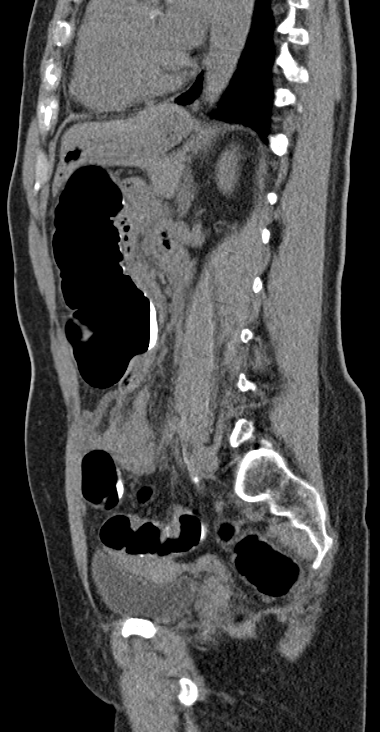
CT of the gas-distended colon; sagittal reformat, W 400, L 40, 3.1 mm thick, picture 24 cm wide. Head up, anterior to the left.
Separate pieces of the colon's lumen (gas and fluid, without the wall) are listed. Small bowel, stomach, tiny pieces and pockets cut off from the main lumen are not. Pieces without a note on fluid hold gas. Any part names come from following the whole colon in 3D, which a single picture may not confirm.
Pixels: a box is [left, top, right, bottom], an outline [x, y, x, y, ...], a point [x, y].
Patient supine (face up): fluid settles along the posterior wall.
The plane lies 3 cm left of the midline. Colon lumen: 5 pieces.
Transverse colon near the splenic flexure at outline [84, 169, 101, 171, 118, 192, 118, 208, 107, 216, 116, 230, 114, 236, 118, 237, 116, 264, 120, 274, 127, 276, 152, 303, 156, 322, 153, 345, 133, 353, 120, 377, 101, 387, 88, 382, 75, 355, 76, 346, 90, 346, 99, 329, 76, 314, 81, 306, 68, 304, 63, 270, 54, 246, 61, 197, 74, 175]: 3.9 cm wide, under 5% fluid, contrast-tagged, about 1040 HU, up to 6 mm deep, fluid at [147, 305, 156, 348]. Sigmoid colon at [83, 452, 113, 499]: 1.9 cm wide. Sigmoid colon at outline [115, 517, 126, 518, 127, 531, 130, 536, 138, 534, 142, 527, 149, 523, 157, 531, 157, 548, 151, 551, 147, 547, 142, 552, 129, 552, 128, 545, 125, 543, 119, 547, 114, 547, 106, 543, 102, 539, 101, 531, 106, 523]: 1.6 cm wide. Sigmoid colon at outline [181, 517, 195, 518, 198, 522, 198, 535, 196, 542, 190, 544, 187, 548, 184, 549, 177, 549, 176, 551, 171, 551, 170, 549, 169, 551, 160, 553, 165, 547, 167, 541, 169, 541, 170, 543, 171, 541, 175, 543, 176, 541, 179, 541, 182, 538, 184, 527]: 1.0 cm wide. Upper rectum or lowest sigmoid colon at outline [248, 537, 252, 537, 254, 543, 263, 544, 293, 567, 292, 579, 283, 592, 277, 594, 264, 592, 240, 570, 237, 561, 241, 550, 238, 548]: 2.3 cm wide.